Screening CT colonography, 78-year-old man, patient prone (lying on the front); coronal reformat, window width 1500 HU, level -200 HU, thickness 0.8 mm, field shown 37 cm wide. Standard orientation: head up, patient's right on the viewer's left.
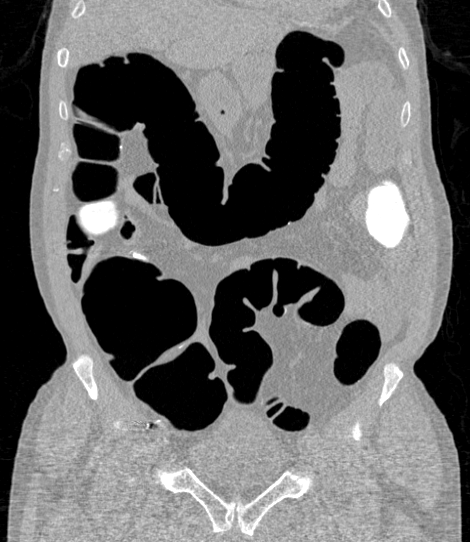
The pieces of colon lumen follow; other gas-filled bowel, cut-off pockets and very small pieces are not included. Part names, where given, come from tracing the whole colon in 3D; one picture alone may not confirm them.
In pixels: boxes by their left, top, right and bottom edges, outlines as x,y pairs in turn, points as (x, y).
The open lumen of the colon shows in 11 places.
Loop of colon, on the patient's right, at (l=72, t=162, r=116, b=201): 2.8 cm wide, gas-filled, no fluid. Loop of colon, across the midline, at outline (294,32,342,50,339,66,321,58,333,77,339,135,304,213,259,236,217,245,187,237,164,202,145,123,118,130,73,104,81,68,103,68,109,57,122,57,127,65,129,53,160,62,190,95,198,116,193,121,212,136,218,152,214,165,223,173,223,206,241,168,255,164,271,171,262,159,271,158,266,145,276,122,272,80,285,71,277,66,276,51): 5.1 cm wide, gas-filled, no fluid. Loop of colon, on the patient's right, at (l=74, t=124, r=118, b=160): 2.3 cm wide, no fluid. Loop of colon, on the patient's right, at (l=78, t=201, r=118, b=234): 2.5 cm wide, filled with fluid, contrast-tagged, about 670 HU. Loop of colon, on the patient's right, at (l=82, t=257, r=196, b=380): 6.7 cm wide, gas-filled, no fluid. Loop of colon, on the patient's right, at outline (196,342,205,348,214,364,207,378,221,380,226,399,217,416,204,427,179,428,140,399,134,384,149,369,175,360): 4.6 cm wide, gas only. Loop of colon, near the midline, at outline (276,258,291,259,297,269,306,266,331,280,342,294,343,306,338,317,326,325,303,319,299,309,313,299,321,288,318,285,296,301,284,303,282,314,277,316,273,308,278,301,279,274,274,267,268,304,259,309,243,296,241,301,253,311,254,322,241,331,256,332,271,351,271,364,262,374,253,400,243,402,235,397,235,389,228,380,228,373,237,366,219,356,209,332,216,290,221,281,238,270,248,272,255,262): 3.0 cm wide, no fluid. Loop of colon, on the patient's left, at (l=267, t=404, r=281, b=416): 0.5 cm wide, gas-filled, no fluid. Loop of colon, on the patient's left, at (l=274, t=407, r=308, b=430): 1.7 cm wide, filled with gas. Loop of colon, on the patient's left, at (l=334, t=321, r=380, b=383): 3.2 cm wide, filled with gas. Loop of colon, on the patient's left, at (l=365, t=180, r=409, b=247): 3.3 cm wide, fluid-filled, almost no gas, tagged (760 HU).